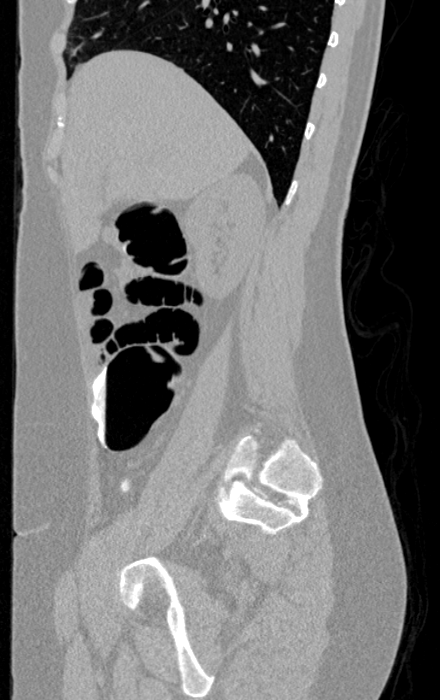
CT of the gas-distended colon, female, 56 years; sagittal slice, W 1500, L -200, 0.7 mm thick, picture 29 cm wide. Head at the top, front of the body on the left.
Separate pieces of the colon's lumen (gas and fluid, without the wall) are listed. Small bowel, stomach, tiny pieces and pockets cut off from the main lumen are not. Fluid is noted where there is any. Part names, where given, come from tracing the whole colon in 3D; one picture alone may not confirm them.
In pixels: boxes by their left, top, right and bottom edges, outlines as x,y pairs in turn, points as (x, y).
Patient prone (face down): fluid settles along the front wall.
The plane lies 6 cm right of the midline. The open lumen of the colon shows in 2 places.
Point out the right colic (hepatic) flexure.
(l=116, t=206, r=186, b=274), 3.4 cm wide.
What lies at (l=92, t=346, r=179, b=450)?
Ascending colon, 4.8 cm wide, fluid fills about 15%, tagged bright, near 670 HU, up to 11 mm deep, fluid at (l=92, t=367, r=108, b=447).